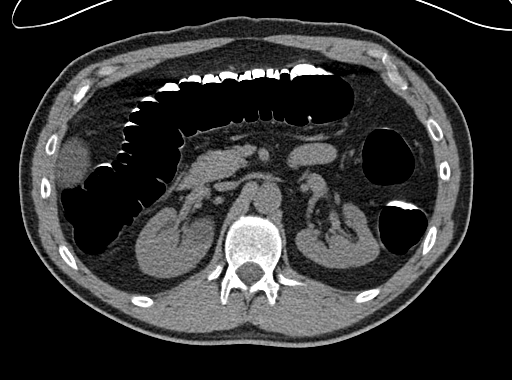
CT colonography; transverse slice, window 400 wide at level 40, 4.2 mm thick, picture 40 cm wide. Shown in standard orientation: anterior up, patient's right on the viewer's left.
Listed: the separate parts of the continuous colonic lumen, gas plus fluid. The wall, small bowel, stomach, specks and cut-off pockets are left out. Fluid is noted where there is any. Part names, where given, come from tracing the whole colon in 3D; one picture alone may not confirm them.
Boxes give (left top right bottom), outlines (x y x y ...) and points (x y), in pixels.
Position: prone (lying on the front), as the fluid layers on the front side.
Height: about 15 cm above the top of the iliac crests. Colon lumen: 3 pieces.
Transverse colon running into the hepatic flexure, across the midline, at outline (301 64 347 85 352 101 344 114 317 122 306 113 306 122 296 124 284 115 276 118 272 107 270 117 262 118 256 107 255 119 243 115 190 134 176 125 182 142 175 148 173 174 168 181 152 174 163 191 147 205 135 196 139 210 110 239 76 237 63 193 86 194 92 174 101 177 98 168 116 174 113 163 129 165 119 155 133 156 123 145 137 143 127 139 125 128 142 126 130 119 141 103 158 105 161 88 171 83 180 91 181 80 191 76 291 71): 3.9 cm wide, fluid fills about 10%, contrast-tagged, about 780 HU, fluid at outline (301 64 310 65 331 73 323 76 297 76 293 80 289 74 284 72 279 75 279 81 272 78 256 78 252 81 242 80 237 82 228 78 222 83 207 83 203 85 200 85 198 82 181 82 182 79 191 76 203 78 206 75 212 75 216 77 222 72 229 72 241 76 248 71 258 69 263 71 280 71 283 69 291 71) and (160 83 178 92). Transverse colon near the left colic (splenic) flexure, on the patient's left, at (363 130 413 182): 3.2 cm wide. Descending colon near the left colic (splenic) flexure, on the patient's left, at (380 202 426 246): 3.1 cm wide, 10% of it is fluid, tagged (720 HU), up to 7 mm deep, fluid at (389 202 417 210).